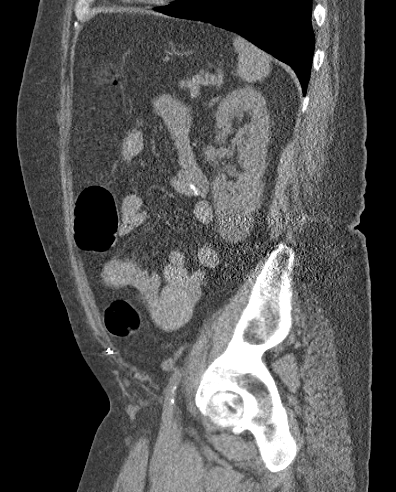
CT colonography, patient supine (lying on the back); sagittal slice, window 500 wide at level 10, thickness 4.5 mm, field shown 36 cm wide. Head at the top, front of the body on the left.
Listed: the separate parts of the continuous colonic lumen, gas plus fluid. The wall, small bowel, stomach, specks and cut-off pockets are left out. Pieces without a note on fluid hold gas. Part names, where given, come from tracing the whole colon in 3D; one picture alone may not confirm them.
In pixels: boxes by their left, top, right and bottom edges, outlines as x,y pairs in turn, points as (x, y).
The plane lies 8 cm left of the midline. 2 separate pieces of colon lumen.
1. Transverse colon: (l=74, t=188, r=116, b=249); 3.4 cm wide.
2. Sigmoid colon: outline (118,301,126,303,135,313,136,317,136,323,134,326,130,322,126,324,123,330,125,332,121,334,114,333,109,330,106,324,106,313,107,312,111,315,115,314,119,310,115,307,114,303); 1.7 cm wide.